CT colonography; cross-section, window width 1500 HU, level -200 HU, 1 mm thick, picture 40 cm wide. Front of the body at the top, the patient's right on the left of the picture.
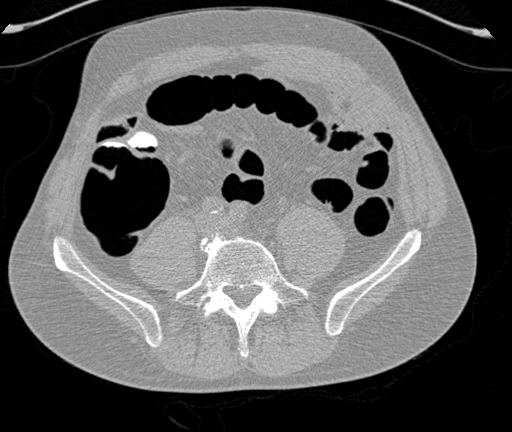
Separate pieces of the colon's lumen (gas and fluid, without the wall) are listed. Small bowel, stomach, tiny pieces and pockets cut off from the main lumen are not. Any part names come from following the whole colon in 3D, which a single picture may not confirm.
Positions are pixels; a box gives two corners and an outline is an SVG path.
Patient prone (lying on the front): fluid settles along the front wall.
Height: about 2 cm below the top of the iliac crests. 5 separate pieces of colon lumen.
1. Ascending colon near the cecum, on the patient's right: x1=81 y1=132 x2=168 y2=255; 4.5 cm wide; about 10% fluid, tagged (760 HU), up to 14 mm deep, fluid at x1=103 y1=132 x2=156 y2=149.
2. Sigmoid colon, across the midline: outline M243 74L259 81H276L285 91L297 93L314 108L315 118L296 126L280 119L275 111L262 112L255 102L245 107L233 102L223 110L213 107L196 120L180 124H166L148 113L149 98L164 84L188 76L212 80L216 76L234 79Z; 3.5 cm wide; gas-filled, no fluid.
3. Sigmoid colon, on the patient's left: x1=310 y1=122 x2=325 y2=140; 0.9 cm wide; no fluid.
4. Sigmoid-descending junction, on the patient's left: x1=355 y1=197 x2=388 y2=235; 2.5 cm wide; gas-filled, no fluid.
5. Sigmoid colon, on the patient's left: x1=357 y1=151 x2=387 y2=188; 1.9 cm wide; gas-filled, no fluid.